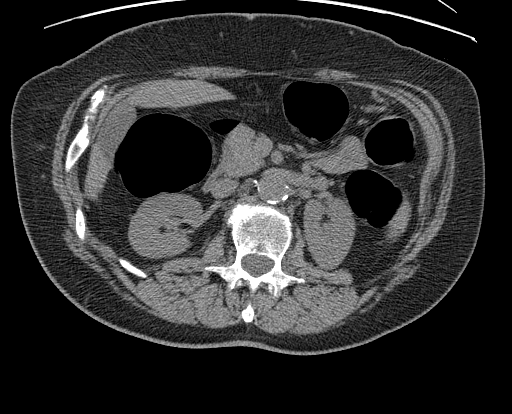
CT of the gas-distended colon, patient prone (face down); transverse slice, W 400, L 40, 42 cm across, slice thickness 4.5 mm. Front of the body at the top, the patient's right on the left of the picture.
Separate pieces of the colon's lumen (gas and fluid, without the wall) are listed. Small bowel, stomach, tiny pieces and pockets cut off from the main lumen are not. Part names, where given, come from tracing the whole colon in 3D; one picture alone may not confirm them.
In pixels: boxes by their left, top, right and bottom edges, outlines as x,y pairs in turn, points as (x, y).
Level: about 7 cm above the top of the iliac crests. The open lumen of the colon shows in 4 places.
1. Ascending colon near the right colic (hepatic) flexure, on the patient's right: (l=117, t=115, r=210, b=196); 6.1 cm wide; no fluid.
2. Transverse colon, on the patient's left: (l=285, t=82, r=347, b=138); 3.9 cm wide; gas-filled, no fluid.
3. Descending colon, on the patient's left: (l=347, t=171, r=396, b=224); 2.9 cm wide; gas only.
4. Transverse colon, on the patient's left: (l=366, t=120, r=411, b=163); 3.2 cm wide; filled with gas.